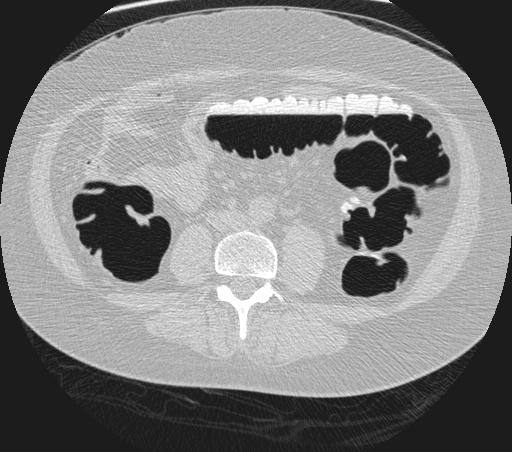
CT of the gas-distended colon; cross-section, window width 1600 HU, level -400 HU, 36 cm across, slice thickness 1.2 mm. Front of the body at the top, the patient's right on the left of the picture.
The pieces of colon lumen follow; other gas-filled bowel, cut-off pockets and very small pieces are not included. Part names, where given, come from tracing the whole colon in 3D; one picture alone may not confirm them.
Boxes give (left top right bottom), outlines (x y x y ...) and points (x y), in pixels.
Position: prone (face down), as the fluid layers on the front side.
Level: about 2 cm above the iliac crests. Colon lumen: 5 pieces.
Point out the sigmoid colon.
On the patient's left, (335 141 390 191), 2.9 cm wide, gas only; on the patient's left, outline (400 187 412 190 413 208 418 210 403 215 405 227 410 231 404 229 400 241 375 250 367 246 361 235 358 236 356 249 340 240 344 239 343 224 351 219 349 211 365 208 369 217 373 218 377 210 374 205 376 199 388 190 399 190), 2.4 cm wide, gas only.
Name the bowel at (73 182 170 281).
Ascending colon, 3.9 cm wide, no fluid.
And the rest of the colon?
Transverse colon, on the patient's left, outline (350 92 388 95 409 106 409 121 414 115 428 121 425 137 438 137 437 156 447 157 446 173 431 186 401 180 395 163 408 159 393 154 398 144 390 147 371 128 349 135 345 114 332 142 315 139 289 155 271 144 266 157 254 148 252 157 242 156 206 131 207 110 215 103 288 95 319 100), 3.6 cm wide, 30% of it is fluid, tagged bright, near 330 HU, up to 18 mm deep, fluid at (207 92 412 117).
Descending colon, on the patient's left, (342 253 406 296), 2.6 cm wide, gas only.